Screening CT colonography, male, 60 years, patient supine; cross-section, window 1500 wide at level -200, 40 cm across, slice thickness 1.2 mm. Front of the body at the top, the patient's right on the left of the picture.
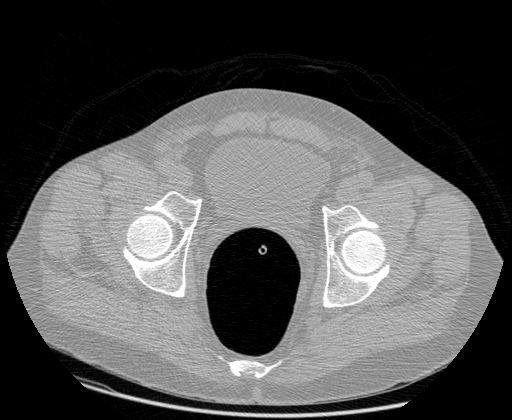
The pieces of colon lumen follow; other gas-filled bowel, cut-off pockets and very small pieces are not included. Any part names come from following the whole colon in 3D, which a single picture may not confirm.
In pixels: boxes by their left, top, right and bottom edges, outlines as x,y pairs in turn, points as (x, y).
Level: about 14 cm below the top of the iliac crests. The open lumen of the colon shows in one place.
1. Rectum, near the midline: (l=207, t=228, r=299, b=355); 7.0 cm wide; filled with gas.